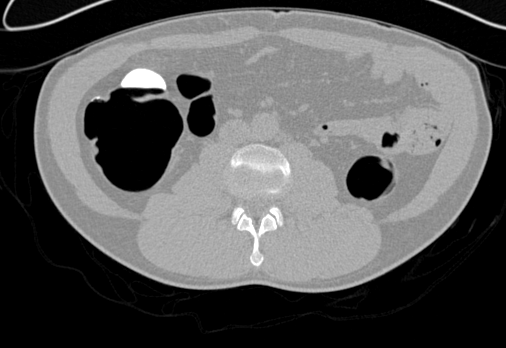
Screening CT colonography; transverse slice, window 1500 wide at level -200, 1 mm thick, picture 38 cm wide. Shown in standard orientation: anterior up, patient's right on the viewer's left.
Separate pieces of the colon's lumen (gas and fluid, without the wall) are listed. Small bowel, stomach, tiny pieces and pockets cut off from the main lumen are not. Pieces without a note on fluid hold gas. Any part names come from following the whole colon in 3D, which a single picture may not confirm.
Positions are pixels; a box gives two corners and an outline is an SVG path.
Position: prone (lying on the front), as the fluid layers on the anterior side.
Level: about 5 cm above the top of the iliac crests. 2 separate pieces of colon lumen.
1. Cecum-ascending junction, on the patient's right: x1=85 y1=68 x2=182 y2=190; 5.5 cm wide; about 10% fluid, contrast-tagged, about 990 HU, up to 17 mm deep, fluid at x1=121 y1=68 x2=164 y2=90.
2. Descending colon, on the patient's left: x1=347 y1=157 x2=391 y2=199; 2.7 cm wide.